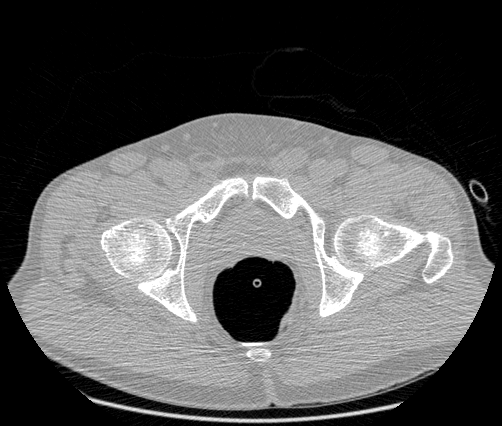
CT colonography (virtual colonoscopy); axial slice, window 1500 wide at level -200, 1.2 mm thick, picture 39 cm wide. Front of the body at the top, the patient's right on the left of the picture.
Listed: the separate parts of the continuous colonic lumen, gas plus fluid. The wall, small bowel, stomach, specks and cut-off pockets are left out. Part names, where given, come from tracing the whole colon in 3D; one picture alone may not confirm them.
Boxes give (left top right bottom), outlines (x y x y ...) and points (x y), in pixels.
Position: supine, as the fluid layers on the posterior side.
Level: about 16 cm below the iliac crests. One piece of colon lumen.
Rectum, near the midline, at (213 257 294 346): 5.5 cm wide, under 5% fluid, contrast-tagged, about 560 HU, up to 5 mm deep, fluid at (239 341 268 346).